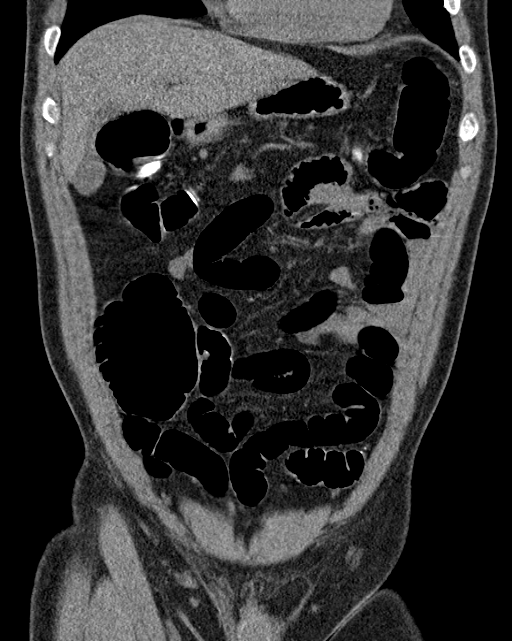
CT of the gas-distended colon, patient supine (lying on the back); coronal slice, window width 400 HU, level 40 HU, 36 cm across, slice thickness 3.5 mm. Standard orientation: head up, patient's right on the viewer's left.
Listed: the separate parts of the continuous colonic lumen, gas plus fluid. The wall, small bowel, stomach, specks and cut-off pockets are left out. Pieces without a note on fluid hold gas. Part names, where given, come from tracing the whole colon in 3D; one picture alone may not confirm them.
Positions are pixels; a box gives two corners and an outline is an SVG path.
6 separate pieces of colon lumen.
Cecum, on the patient's right, at x1=95 y1=275 x2=196 y2=418: 5.9 cm wide. Hepatic flexure, on the patient's right, at x1=97 y1=113 x2=168 y2=166: 2.9 cm wide. Transverse colon near the hepatic flexure, on the patient's right, at outline M144 185L150 186L155 192L156 198L149 200L147 204L149 206H156L157 234L159 237L157 241H154L147 231L135 225L125 213L123 205L126 197Z: 1.7 cm wide. Transverse colon, on the patient's right, at x1=162 y1=193 x2=196 y2=229: 1.8 cm wide, fluid fills about 5%, tagged bright, near 570 HU, fluid at x1=185 y1=193 x2=196 y2=205. Sigmoid colon near the descending colon, on the patient's left, at x1=290 y1=450 x2=362 y2=486: 1.7 cm wide. Left colic (splenic) flexure running into the transverse colon, on the patient's left, at outline M415 60L430 64L444 78L448 106L432 159L413 181L390 187L373 172L370 163L372 155L377 153L397 160L406 156L395 145V132L403 91L415 83L405 80V70Z: 3.3 cm wide.